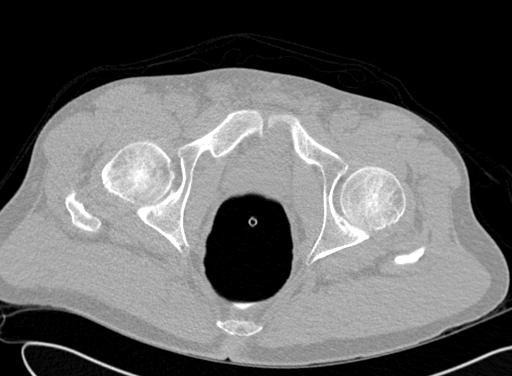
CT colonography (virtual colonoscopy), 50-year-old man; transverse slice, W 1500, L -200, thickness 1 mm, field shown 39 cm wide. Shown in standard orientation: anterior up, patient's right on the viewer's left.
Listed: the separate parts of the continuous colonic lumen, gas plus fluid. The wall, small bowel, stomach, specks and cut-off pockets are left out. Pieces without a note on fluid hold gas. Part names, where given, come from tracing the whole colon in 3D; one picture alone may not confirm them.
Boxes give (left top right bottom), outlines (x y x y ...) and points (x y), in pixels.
Position: supine (face up), as the fluid layers on the back side.
Level: about 15 cm below the top of the iliac crests. One piece of colon lumen.
| Part | Side | Place | Width | Content |
| --- | --- | --- | --- | --- |
| rectum | across the midline | (204 195 291 308) | 6.4 cm | under 5% fluid, tagged bright, near 390 HU, up to 6 mm deep, fluid at (231 301 261 308) |